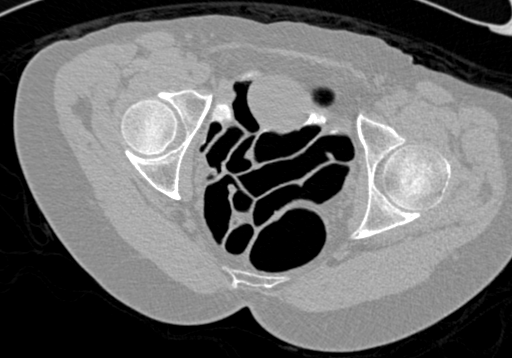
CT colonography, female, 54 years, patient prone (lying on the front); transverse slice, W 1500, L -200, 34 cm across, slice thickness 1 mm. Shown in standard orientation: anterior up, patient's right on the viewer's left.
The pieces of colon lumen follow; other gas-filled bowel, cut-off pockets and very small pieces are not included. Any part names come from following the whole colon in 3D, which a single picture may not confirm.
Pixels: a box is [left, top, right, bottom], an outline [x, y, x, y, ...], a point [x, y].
The slice lies about 14 cm below the top of the iliac crests. Colon lumen: 2 pieces.
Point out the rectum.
[250, 209, 325, 271], 3.3 cm wide, gas-filled, no fluid.
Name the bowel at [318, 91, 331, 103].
Transverse colon, 0.8 cm wide, no fluid.